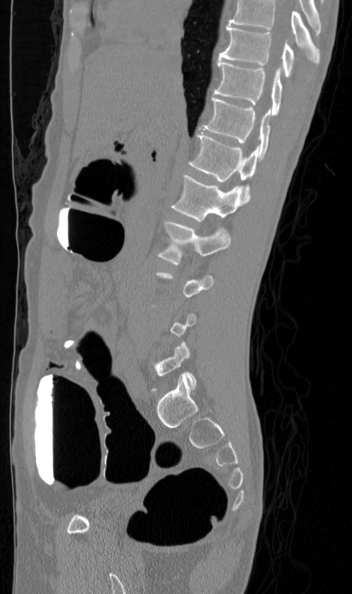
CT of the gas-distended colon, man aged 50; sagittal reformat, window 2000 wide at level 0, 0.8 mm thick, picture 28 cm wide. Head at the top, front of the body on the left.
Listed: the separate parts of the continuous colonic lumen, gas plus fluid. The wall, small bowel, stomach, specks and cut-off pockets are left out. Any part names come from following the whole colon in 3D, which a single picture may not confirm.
Boxes give (left top right bottom), outlines (x y x y ...) and points (x y), in pixels.
Patient prone (face down): fluid settles along the front wall.
The plane lies 2 cm right of the midline. The open lumen of the colon shows in 7 places.
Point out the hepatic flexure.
(75 160 133 203), 2.8 cm wide, gas only.
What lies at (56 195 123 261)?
Transverse colon near the hepatic flexure, 3.5 cm wide, about 20% fluid, tagged bright, near 1110 HU, up to 14 mm deep, fluid at (56 197 73 252).
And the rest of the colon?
Cecum near the ascending colon, (34 375 100 488), 5.1 cm wide, about 35% fluid, contrast-tagged, about 1200 HU, up to 19 mm deep, fluid at (34 375 57 482).
Sigmoid colon, (64 340 77 347), 0.6 cm wide, fluid-filled, almost no gas, contrast-tagged, about 1220 HU.
Sigmoid colon, outline (92 332 108 349 109 375 122 383 135 410 153 431 147 473 138 480 114 482 106 477 109 454 106 438 112 432 106 417 111 413 104 409 97 391 99 381 88 370 78 350 81 341), 3.3 cm wide, gas, with bright residue at its wall.
Rectum, (127 468 226 545), 5.0 cm wide, no fluid.
Sigmoid colon, (156 442 180 467), 1.7 cm wide, gas-filled, no fluid.